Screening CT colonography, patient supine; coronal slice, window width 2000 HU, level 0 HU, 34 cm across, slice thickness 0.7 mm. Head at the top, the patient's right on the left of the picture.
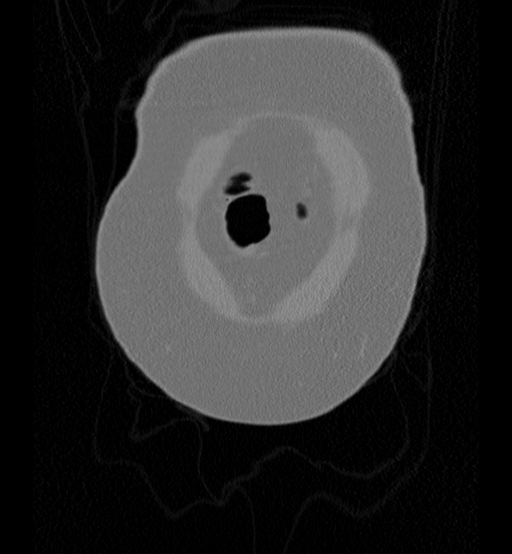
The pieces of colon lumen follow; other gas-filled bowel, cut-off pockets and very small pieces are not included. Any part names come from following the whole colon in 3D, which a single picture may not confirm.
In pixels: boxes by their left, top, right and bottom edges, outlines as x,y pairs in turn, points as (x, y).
The open lumen of the colon shows in 2 places.
1. Transverse colon, near the midline: (l=226, t=195, r=269, b=246); 2.7 cm wide; gas only.
2. Transverse colon near the hepatic flexure, near the midline: (l=227, t=174, r=248, b=194); 0.6 cm wide; no fluid.